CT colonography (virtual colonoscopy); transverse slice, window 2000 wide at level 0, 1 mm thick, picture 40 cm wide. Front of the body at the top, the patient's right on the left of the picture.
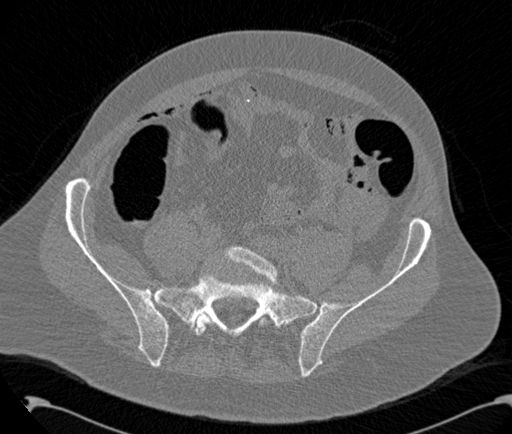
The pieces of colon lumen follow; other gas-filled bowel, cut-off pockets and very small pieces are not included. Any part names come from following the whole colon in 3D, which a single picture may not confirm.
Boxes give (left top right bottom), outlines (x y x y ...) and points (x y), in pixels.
The fluid lies against the posterior wall of the bowel, so the patient is supine (face up).
The slice lies about 4 cm below the iliac crests. 3 separate pieces of colon lumen.
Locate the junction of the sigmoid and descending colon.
On the patient's left, outline (365 120 393 123 403 132 410 145 411 175 397 195 391 195 379 175 380 165 393 159 390 156 378 159 381 154 379 149 372 150 369 155 357 143 356 129), 2.4 cm wide, gas-filled, no fluid.
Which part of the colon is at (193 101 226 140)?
Cecum, 1.7 cm wide, gas only.
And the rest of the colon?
Ascending colon, on the patient's right, (111 125 167 228), 3.9 cm wide, 5% of it is fluid, untagged (60 HU), up to 9 mm deep, fluid at (127 218 148 228).
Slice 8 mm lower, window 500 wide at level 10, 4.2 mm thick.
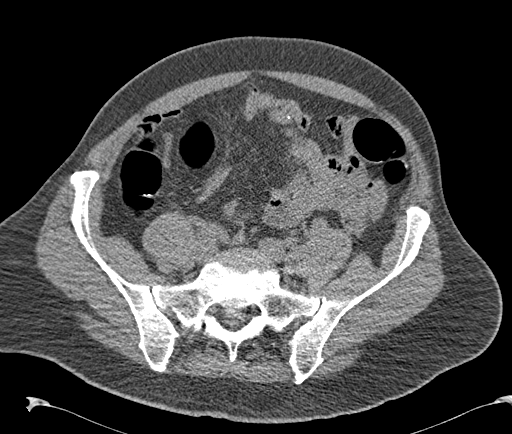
The open lumen of the colon shows in 5 places.
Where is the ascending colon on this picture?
On the patient's right, (123 152 159 193), 2.8 cm wide, gas only; on the patient's right, (127 196 150 208), 0.8 cm wide, gas only.
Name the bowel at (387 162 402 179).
Junction of the sigmoid and descending colon, 1.1 cm wide, no fluid.
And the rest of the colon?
Sigmoid colon, on the patient's right, (182 126 211 163), 2.1 cm wide, gas-filled, no fluid.
Sigmoid colon, on the patient's left, (354 119 401 160), 3.0 cm wide, filled with gas.
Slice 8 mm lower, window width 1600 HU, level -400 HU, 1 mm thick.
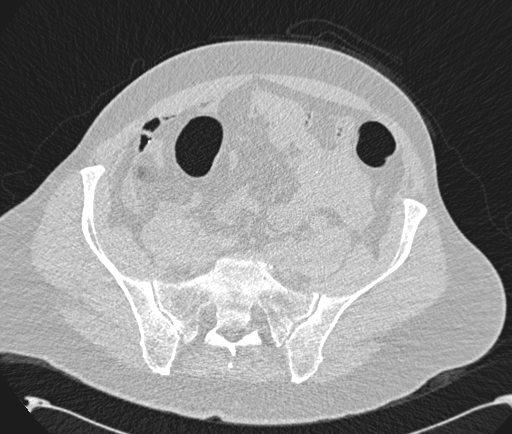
Colon lumen: 2 pieces.
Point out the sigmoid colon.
On the patient's right, (176 117 222 175), 3.2 cm wide, no fluid; on the patient's left, (357 122 394 166), 2.6 cm wide, gas only.